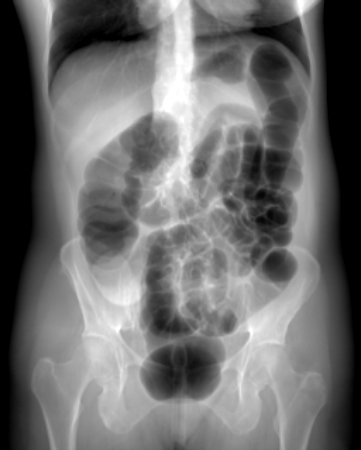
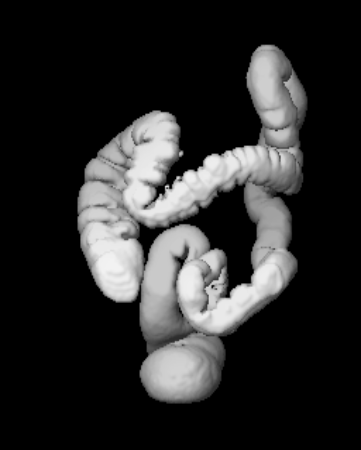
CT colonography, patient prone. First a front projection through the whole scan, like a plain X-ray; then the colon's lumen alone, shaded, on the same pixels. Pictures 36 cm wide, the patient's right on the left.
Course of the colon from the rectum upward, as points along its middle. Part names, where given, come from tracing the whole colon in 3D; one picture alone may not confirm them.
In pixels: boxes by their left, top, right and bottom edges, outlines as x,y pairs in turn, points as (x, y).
Rectum: (177, 393), (203, 376), (201, 360), (192, 347).
Upper rectum or lowest sigmoid colon: (192, 347), (167, 328), (160, 300).
Sigmoid colon: (160, 300), (163, 262), (190, 239), (194, 273), (194, 305), (222, 326), (224, 320), (218, 291), (216, 258), (190, 272), (193, 306), (219, 323), (252, 300), (272, 272), (281, 265).
Sigmoid-descending junction: (281, 265), (272, 268), (272, 246), (277, 230).
Descending colon: (277, 230), (260, 202), (270, 167), (281, 130), (291, 98), (273, 74).
Left colic (splenic) flexure: (273, 74), (270, 61), (269, 95).
Transverse colon: (269, 95), (282, 129), (286, 166), (285, 177), (255, 164), (219, 174), (188, 198), (153, 216), (140, 186), (159, 153), (154, 129), (152, 133).
Hepatic flexure: (152, 133), (133, 149), (115, 170).
Ascending colon: (115, 170), (109, 207), (108, 215).
Cecum-ascending junction: (108, 215), (107, 245).
Cecum: (107, 245), (110, 258), (114, 268).
Centerline length 171 cm. Lumen volume: 1,710 mL gas, 110 mL fluid. Widest in the cecum, 4.5 cm. The splenic flexure is 18 cm and the hepatic flexure 8 cm above the iliac crests.